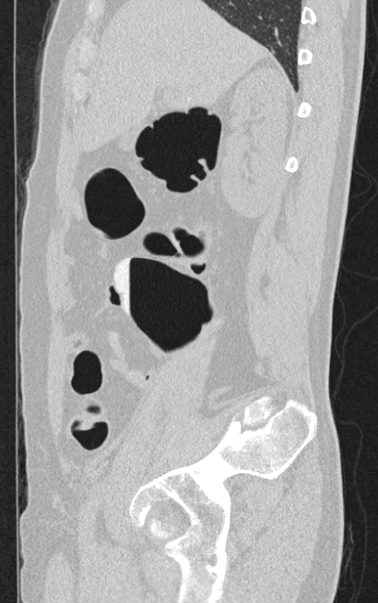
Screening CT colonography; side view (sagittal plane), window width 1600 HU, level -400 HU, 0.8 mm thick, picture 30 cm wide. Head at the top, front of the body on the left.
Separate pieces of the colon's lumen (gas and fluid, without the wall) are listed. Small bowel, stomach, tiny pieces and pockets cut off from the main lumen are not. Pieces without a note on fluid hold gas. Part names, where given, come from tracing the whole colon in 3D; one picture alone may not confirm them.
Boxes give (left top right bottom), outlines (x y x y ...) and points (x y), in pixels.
Patient prone (lying on the front): fluid settles along the front wall.
The plane lies 6 cm right of the midline. 7 separate pieces of colon lumen.
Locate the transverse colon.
(85 169 144 238), 4.0 cm wide; (136 107 220 191), 4.4 cm wide.
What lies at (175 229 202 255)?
Cecum-ascending junction, 1.4 cm wide.
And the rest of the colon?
Sigmoid colon, (72 351 101 393), 2.2 cm wide.
Sigmoid colon, outline (96 423 105 423 106 435 99 445 93 448 87 448 75 437 73 431 90 430 95 427), 1.4 cm wide.
Cecum, (114 258 211 350), 5.5 cm wide, about 10% fluid, tagged (310 HU), up to 14 mm deep, fluid at (114 258 131 313).
Cecum, (144 233 176 255), 1.6 cm wide.